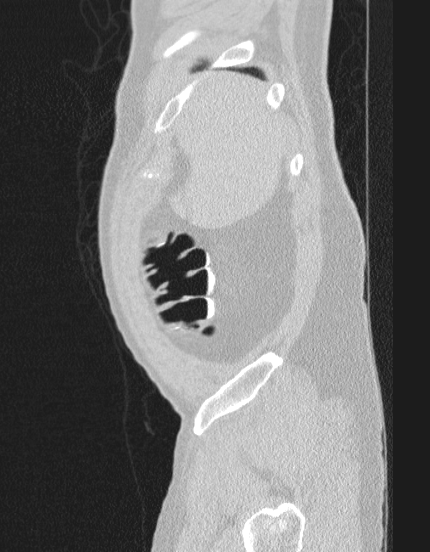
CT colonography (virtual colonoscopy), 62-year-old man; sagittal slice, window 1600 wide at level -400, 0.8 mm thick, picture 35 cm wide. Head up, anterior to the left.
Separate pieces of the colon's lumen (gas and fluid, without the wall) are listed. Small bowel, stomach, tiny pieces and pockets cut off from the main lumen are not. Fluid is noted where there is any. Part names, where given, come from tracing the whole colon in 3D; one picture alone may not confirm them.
Boxes give (left top right bottom), outlines (x y x y ...) and points (x y), in pixels.
Patient supine (lying on the back): fluid settles along the posterior wall.
The plane lies 14 cm right of the midline. The open lumen of the colon shows in 2 places.
Cecum-ascending junction at outline (170 233 170 244 180 235 186 235 192 242 176 259 186 257 196 248 203 250 204 254 208 255 208 268 214 281 205 293 182 294 179 298 158 303 157 299 168 293 166 288 169 281 163 281 154 287 149 277 156 274 159 267 147 270 155 264 145 263 145 259 149 249 165 245): 3.1 cm wide, 5% of it is fluid, tagged bright, near 560 HU, fluid at (204 255 214 290). Cecum at (161 298 213 321): 1.7 cm wide, fluid fills about 15%, contrast-tagged, about 720 HU, up to 7 mm deep, fluid at (205 298 213 318).